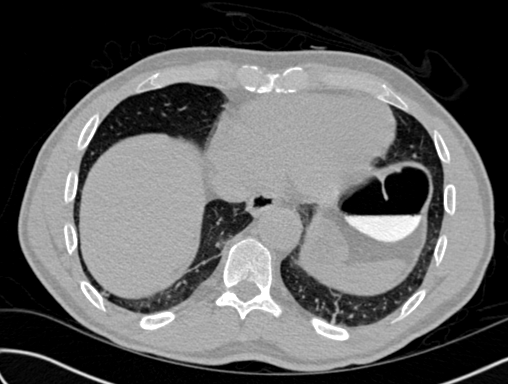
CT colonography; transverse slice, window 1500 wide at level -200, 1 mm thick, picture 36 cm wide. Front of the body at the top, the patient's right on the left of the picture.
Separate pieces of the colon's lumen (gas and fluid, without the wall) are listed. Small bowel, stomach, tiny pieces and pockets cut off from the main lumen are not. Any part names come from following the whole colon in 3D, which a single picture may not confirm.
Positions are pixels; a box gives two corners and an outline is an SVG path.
Position: supine, as the fluid layers on the back side.
Height: about 19 cm above the top of the iliac crests. Colon lumen: one piece.
1. Left colic (splenic) flexure, on the patient's left: outline M404 168L420 170L427 179V194L417 212L419 220L412 231L400 239H376L365 232L364 215L345 211L342 204L374 180L380 183L382 197L387 201L386 178L401 173Z; 2.9 cm wide; fluid fills about 30%, tagged (470 HU), up to 20 mm deep, fluid at x1=364 y1=213 x2=420 y2=241.
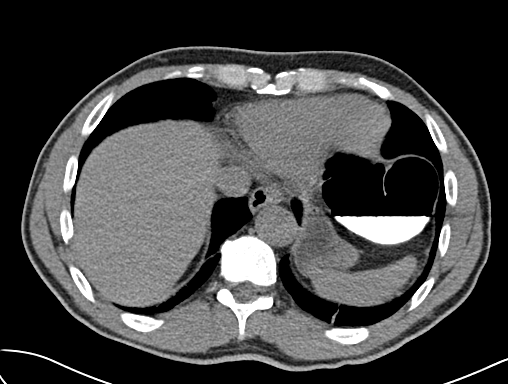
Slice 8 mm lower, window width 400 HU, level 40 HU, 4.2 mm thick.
Colon lumen: one piece.
1. Left colic (splenic) flexure, on the patient's left: x1=324 y1=158 x2=436 y2=243; 3.5 cm wide; 25% of it is fluid, tagged bright, near 470 HU, up to 22 mm deep, fluid at x1=358 y1=213 x2=428 y2=243.
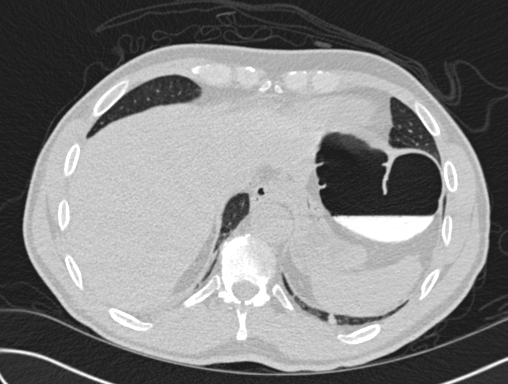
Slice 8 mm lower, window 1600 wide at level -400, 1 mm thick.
The open lumen of the colon shows in one place.
1. Left colic (splenic) flexure running into the transverse colon, on the patient's left: x1=316 y1=134 x2=441 y2=241; 3.9 cm wide; 20% of it is fluid, contrast-tagged, about 450 HU, up to 20 mm deep, fluid at x1=355 y1=214 x2=432 y2=241.